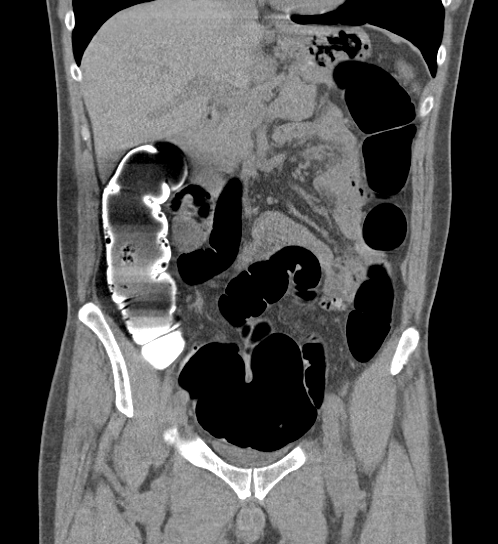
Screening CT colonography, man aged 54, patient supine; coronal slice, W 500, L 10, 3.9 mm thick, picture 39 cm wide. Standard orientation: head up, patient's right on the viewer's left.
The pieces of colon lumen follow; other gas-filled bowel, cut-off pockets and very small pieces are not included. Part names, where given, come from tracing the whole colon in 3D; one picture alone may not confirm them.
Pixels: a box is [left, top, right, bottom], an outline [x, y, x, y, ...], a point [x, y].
The open lumen of the colon shows in 8 places.
| Part | Side | Place | Width | Content |
| --- | --- | --- | --- | --- |
| colon | on the patient's right | [103, 143, 185, 367] | 4.5 cm | part gas, part fluid |
| colon | across the midline | [180, 334, 315, 450] | 4.8 cm | gas-filled; some tagged residue lies along the wall |
| colon | near the midline | outline [289, 247, 306, 250, 316, 259, 319, 267, 316, 284, 299, 288, 295, 276, 303, 265, 297, 261, 293, 269, 285, 268, 286, 287, 276, 300, 270, 302, 262, 296, 265, 306, 259, 314, 245, 316, 241, 323, 230, 321, 220, 307, 221, 297, 230, 296, 226, 291, 230, 282, 243, 273, 251, 277, 250, 266, 265, 263] | 2.7 cm | filled with gas |
| colon | on the patient's left | [304, 344, 323, 406] | 1.3 cm | gas only |
| colon | on the patient's left | [338, 65, 412, 132] | 4.2 cm | gas-filled, no fluid |
| colon | on the patient's left | outline [376, 269, 382, 273, 390, 288, 389, 319, 386, 321, 388, 329, 371, 356, 359, 360, 351, 350, 347, 326, 352, 311, 365, 316, 372, 315, 371, 312, 357, 307, 355, 302, 362, 286, 366, 282, 378, 279, 372, 275] | 2.8 cm | filled with gas |
| colon | on the patient's left | [363, 125, 414, 194] | 3.5 cm | no fluid |
| colon | on the patient's left | [364, 205, 405, 249] | 3.1 cm | gas-filled, no fluid |